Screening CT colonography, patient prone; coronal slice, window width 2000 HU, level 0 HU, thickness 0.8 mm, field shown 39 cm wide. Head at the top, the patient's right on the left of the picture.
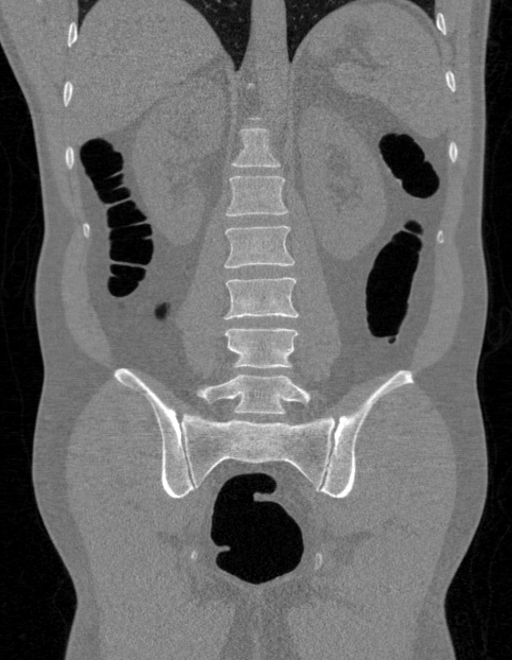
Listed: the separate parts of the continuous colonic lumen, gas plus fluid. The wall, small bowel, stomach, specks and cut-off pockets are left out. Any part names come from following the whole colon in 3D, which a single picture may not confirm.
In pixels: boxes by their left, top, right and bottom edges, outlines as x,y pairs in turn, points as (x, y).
The open lumen of the colon shows in 7 places.
Right colic (hepatic) flexure running into the ascending colon, on the patient's right, at outline (98,139,109,144,111,150,119,153,121,157,120,169,107,177,121,175,120,183,112,189,124,188,127,191,128,195,120,200,113,202,102,200,82,161,82,147,87,142): 2.4 cm wide, no fluid. Ascending colon, on the patient's right, at (l=108, t=201, r=152, b=263): 2.4 cm wide, gas only. Ascending colon, on the patient's right, at (l=109, t=264, r=144, b=295): 1.6 cm wide, gas-filled, no fluid. Rectum, near the midline, at (l=211, t=474, r=302, b=583): 5.2 cm wide, filled with gas. Descending colon, on the patient's left, at (l=367, t=231, r=420, b=335): 3.2 cm wide, filled with gas. Descending colon, on the patient's left, at outline (393,134,397,137,405,135,412,139,423,154,422,161,430,164,437,177,437,187,431,194,417,196,408,192,403,187,403,179,397,177,388,165,380,143,384,137): 2.6 cm wide, gas-filled, no fluid. Descending colon, on the patient's left, at (l=405, t=222, r=420, b=231): 0.6 cm wide, gas only.